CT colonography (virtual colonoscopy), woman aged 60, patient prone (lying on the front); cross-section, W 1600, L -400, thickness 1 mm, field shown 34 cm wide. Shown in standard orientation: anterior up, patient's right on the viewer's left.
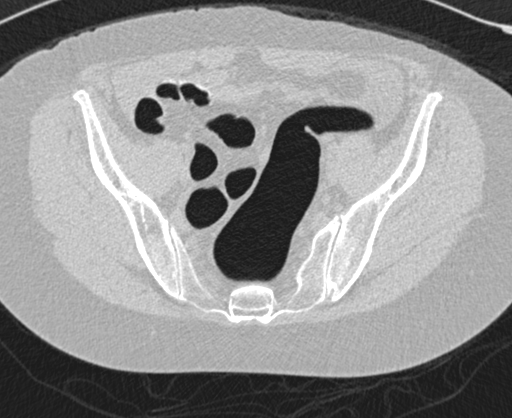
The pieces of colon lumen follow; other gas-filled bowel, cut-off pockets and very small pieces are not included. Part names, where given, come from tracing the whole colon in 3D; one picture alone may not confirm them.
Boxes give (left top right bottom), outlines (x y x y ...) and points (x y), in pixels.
Height: about 8 cm below the top of the iliac crests. Colon lumen: one piece.
1. Colonic loop, near the midline: outline (319 107 355 109 366 114 371 124 320 133 307 124 303 126 319 147 317 182 291 234 282 266 268 279 229 277 215 258 218 236 254 192 281 124 299 111); 4.4 cm wide; filled with gas.